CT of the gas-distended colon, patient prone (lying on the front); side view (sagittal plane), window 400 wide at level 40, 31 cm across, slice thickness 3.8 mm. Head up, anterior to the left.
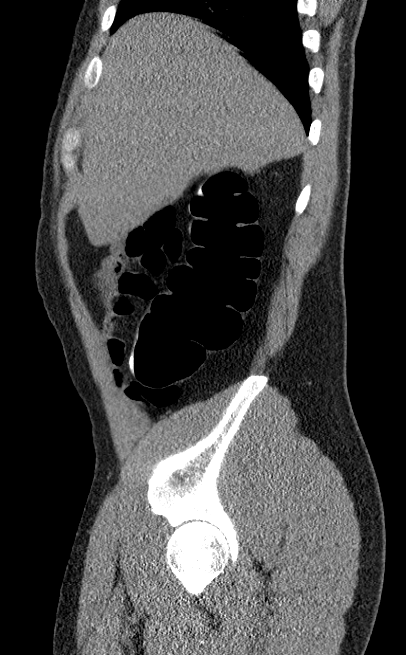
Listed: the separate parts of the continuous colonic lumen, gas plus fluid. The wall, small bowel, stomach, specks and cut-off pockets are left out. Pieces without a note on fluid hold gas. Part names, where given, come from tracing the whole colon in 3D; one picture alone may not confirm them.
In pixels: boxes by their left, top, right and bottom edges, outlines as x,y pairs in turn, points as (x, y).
The plane lies 9 cm right of the midline. Colon lumen: one piece.
1. Stretch from the ascending colon to the cecum: outline (226,175,244,183,229,194,248,194,256,205,254,219,233,223,238,230,257,226,262,237,257,255,236,256,258,262,256,275,243,277,254,285,251,304,223,305,240,321,237,337,227,345,210,348,186,340,204,352,187,375,162,385,145,383,135,365,142,324,157,297,177,295,168,284,171,272,182,267,194,272,187,255,209,248,192,234,195,223,211,218,194,214,191,205,206,198,208,181); 4.2 cm wide; gas, with bright residue at its wall.